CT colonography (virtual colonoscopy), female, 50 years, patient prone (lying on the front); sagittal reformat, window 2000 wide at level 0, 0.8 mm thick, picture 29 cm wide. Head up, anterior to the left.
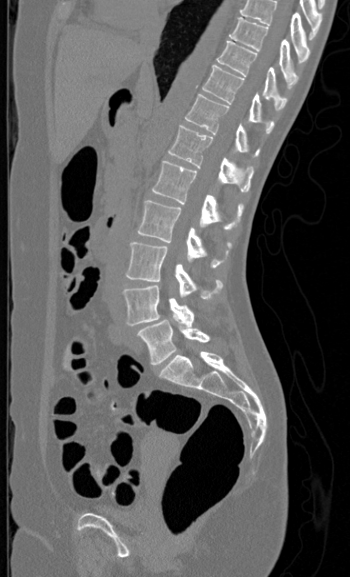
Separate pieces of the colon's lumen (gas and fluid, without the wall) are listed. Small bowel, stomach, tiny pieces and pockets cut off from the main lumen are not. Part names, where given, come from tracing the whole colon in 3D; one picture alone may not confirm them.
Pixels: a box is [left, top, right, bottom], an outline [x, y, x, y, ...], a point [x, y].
The plane lies in the midline. Colon lumen: 3 pieces.
Colon at [62, 147, 96, 220]: 2.7 cm wide, no fluid. Colon at [136, 390, 200, 432]: 3.1 cm wide, gas only. Colon at outline [217, 405, 232, 413, 242, 433, 238, 475, 221, 499, 184, 529, 173, 532, 163, 513, 165, 487, 173, 471, 182, 464, 181, 452, 189, 438]: 4.7 cm wide, no fluid.